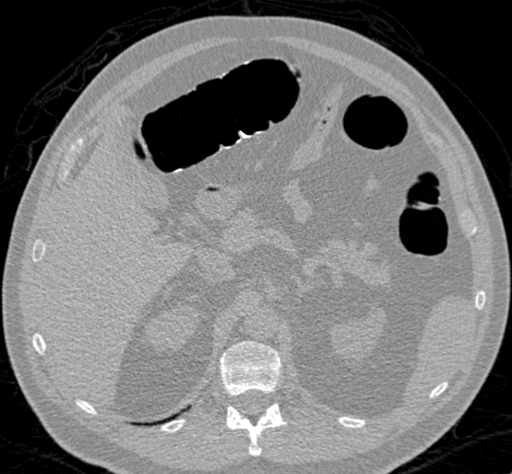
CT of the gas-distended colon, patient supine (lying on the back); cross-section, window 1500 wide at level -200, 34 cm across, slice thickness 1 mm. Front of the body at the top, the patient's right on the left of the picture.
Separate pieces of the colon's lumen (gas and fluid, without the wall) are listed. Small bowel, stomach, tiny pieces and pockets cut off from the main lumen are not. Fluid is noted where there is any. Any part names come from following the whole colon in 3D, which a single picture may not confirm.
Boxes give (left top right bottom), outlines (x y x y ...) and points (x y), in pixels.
Height: about 14 cm above the top of the iliac crests. The open lumen of the colon shows in 4 places.
Colon, near the midline, at outline (258 60 281 61 295 77 298 91 288 113 275 122 268 119 265 129 249 134 238 129 238 138 233 143 219 143 217 150 195 163 170 171 158 167 142 133 146 116 194 92 198 85 221 80 234 69): 4.3 cm wide, gas, with bright residue at its wall. Colon, on the patient's left, at (344 96 406 148): 3.3 cm wide. Colon, on the patient's left, at (400 208 446 254): 2.8 cm wide. Colon, on the patient's left, at (408 173 438 203): 1.3 cm wide.